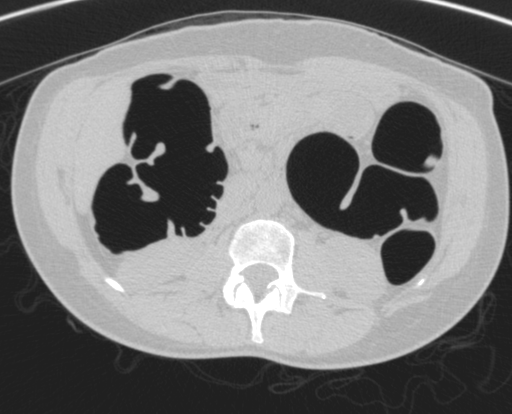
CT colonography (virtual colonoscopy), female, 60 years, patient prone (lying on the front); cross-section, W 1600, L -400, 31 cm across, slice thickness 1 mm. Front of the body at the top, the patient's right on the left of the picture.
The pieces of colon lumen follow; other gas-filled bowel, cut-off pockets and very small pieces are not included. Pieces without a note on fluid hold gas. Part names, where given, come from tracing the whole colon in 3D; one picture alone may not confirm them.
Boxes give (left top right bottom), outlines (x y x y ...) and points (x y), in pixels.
Level: about 7 cm above the top of the iliac crests. The open lumen of the colon shows in 4 places.
1. Transverse colon running into the hepatic flexure, on the patient's right: outline (153 75 169 76 157 85 161 90 183 80 202 92 211 137 204 149 222 152 226 172 215 181 221 193 209 196 214 207 205 209 214 215 198 222 200 232 188 235 181 225 179 234 168 217 164 237 114 252 100 240 93 209 106 172 125 165 131 173 125 183 139 187 141 201 160 198 136 167 153 166 166 152 165 143 158 141 146 157 136 158 137 134 133 130 127 142 124 133 133 84); 3.7 cm wide.
2. Sigmoid colon, on the patient's left: outline (319 133 340 138 357 157 356 172 338 204 339 210 351 204 364 171 379 166 425 180 434 194 435 215 431 219 412 219 407 209 401 207 401 221 395 227 370 237 348 234 314 219 294 198 287 165 295 146); 4.0 cm wide.
3. Transverse colon near the splenic flexure, on the patient's left: (373 102 441 171); 3.5 cm wide.
4. Descending colon, on the patient's left: (382 231 433 283); 2.6 cm wide.